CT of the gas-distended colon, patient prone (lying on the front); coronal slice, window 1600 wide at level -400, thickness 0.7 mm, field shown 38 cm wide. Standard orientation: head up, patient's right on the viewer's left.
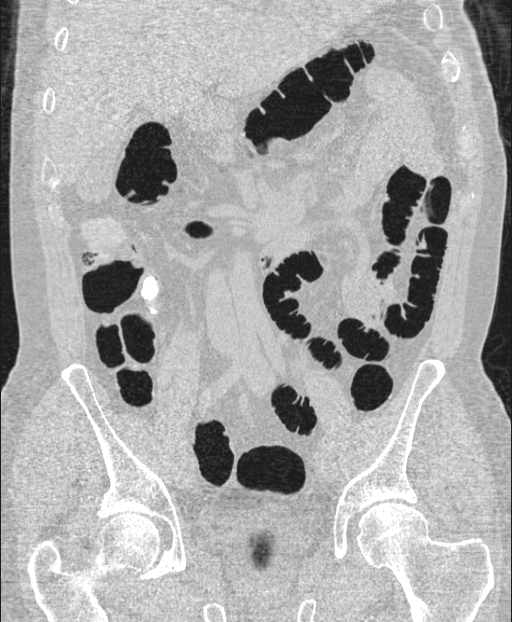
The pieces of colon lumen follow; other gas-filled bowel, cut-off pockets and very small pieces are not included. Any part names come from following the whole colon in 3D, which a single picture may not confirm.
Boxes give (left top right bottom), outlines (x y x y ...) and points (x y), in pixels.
The open lumen of the colon shows in 9 places.
Cecum, on the patient's right, at (80 222 128 251): 2.2 cm wide, fluid-filled, almost no gas, near 100 HU. Cecum, on the patient's right, at (83 261 142 312): 3.0 cm wide, gas-filled, no fluid. Transverse colon, on the patient's right, at (116 123 176 202): 3.3 cm wide, filled with gas. Cecum, on the patient's right, at (141 277 158 300): 1.2 cm wide, fluid-filled, almost no gas, contrast-tagged, about 1820 HU. Sigmoid colon, on the patient's right, at (194 420 233 485): 2.5 cm wide, no fluid. Sigmoid colon, near the midline, at (237 446 304 493): 3.2 cm wide, gas-filled, no fluid. Transverse colon, on the patient's left, at outline (353 44 358 47 364 66 355 71 343 57 352 77 348 95 333 100 324 92 322 95 330 106 307 132 289 139 272 136 264 141 265 146 262 142 255 145 246 135 249 114 258 109 264 115 266 110 261 102 274 91 281 98 286 97 278 87 288 74 301 68 312 83 307 64): 3.0 cm wide, no fluid. Sigmoid-descending junction, on the patient's left, at (351 364 392 410): 2.8 cm wide, gas only. Transverse colon near the left colic (splenic) flexure, on the patient's left, at (360 42 373 62): 0.8 cm wide, filled with gas.